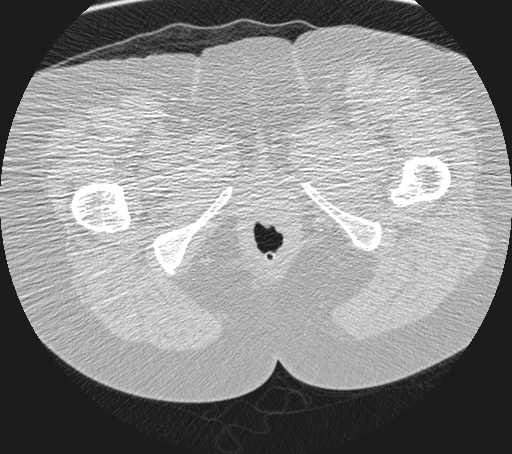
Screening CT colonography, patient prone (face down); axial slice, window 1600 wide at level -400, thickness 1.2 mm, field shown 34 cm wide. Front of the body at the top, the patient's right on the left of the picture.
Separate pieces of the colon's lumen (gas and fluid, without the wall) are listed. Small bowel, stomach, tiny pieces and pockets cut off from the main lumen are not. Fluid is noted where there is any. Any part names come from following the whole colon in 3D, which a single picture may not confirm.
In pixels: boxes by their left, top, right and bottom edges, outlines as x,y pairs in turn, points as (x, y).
Height: about 16 cm below the top of the iliac crests. The open lumen of the colon shows in one place.
1. Rectum, near the midline: outline (256,224,259,224,265,229,273,227,273,229,281,235,281,243,273,250,274,251,270,249,263,252,258,247,259,243,256,240,254,230); 1.4 cm wide.
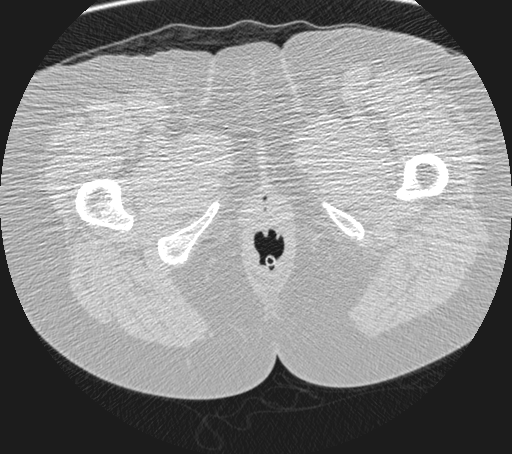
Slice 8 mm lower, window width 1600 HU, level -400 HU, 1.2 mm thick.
The open lumen of the colon shows in one place.
1. Rectum: outline (270,230,274,232,274,238,276,240,278,240,280,237,282,238,283,248,281,250,281,253,277,257,275,257,273,254,268,253,264,258,264,264,260,262,261,255,255,246,255,236,256,234,261,232,262,236,264,238,267,238,269,236,268,235); 1.1 cm wide.
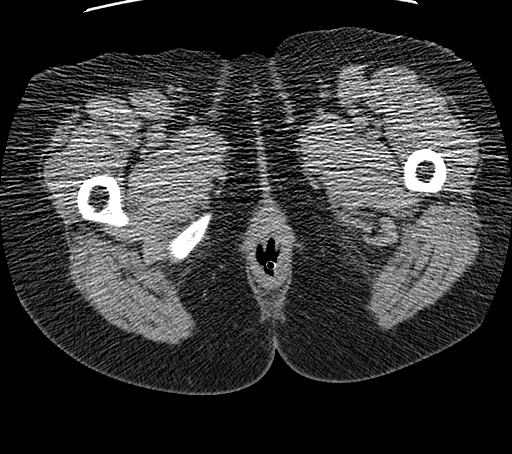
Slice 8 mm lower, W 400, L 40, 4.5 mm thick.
Colon lumen: one piece.
1. Rectum: (l=258, t=244, r=273, b=264); 0.4 cm wide.